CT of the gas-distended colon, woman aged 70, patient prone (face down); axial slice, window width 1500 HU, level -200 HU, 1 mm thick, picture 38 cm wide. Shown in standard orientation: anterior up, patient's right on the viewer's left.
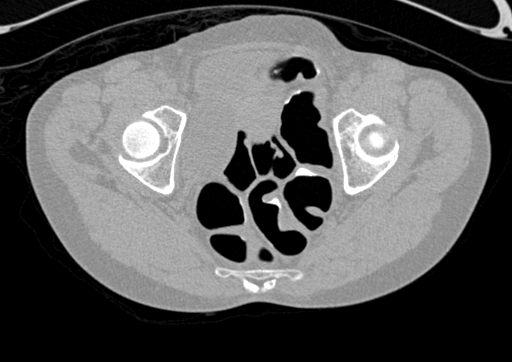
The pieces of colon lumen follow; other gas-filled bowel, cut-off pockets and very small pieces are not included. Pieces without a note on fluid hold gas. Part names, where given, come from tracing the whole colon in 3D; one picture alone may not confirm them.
Pixels: a box is [left, top, right, bottom], an outline [x, y, x, y, ...], a point [x, y].
Height: about 11 cm below the iliac crests. 7 separate pieces of colon lumen.
1. Rectosigmoid region: [197, 183, 243, 228]; 2.9 cm wide; gas-filled; some tagged residue lies along the wall.
2. Sigmoid colon, near the midline: [211, 235, 245, 261]; 1.7 cm wide.
3. Sigmoid colon, near the midline: outline [264, 181, 272, 181, 276, 185, 275, 188, 264, 193, 260, 199, 265, 204, 269, 203, 271, 197, 276, 197, 279, 201, 276, 213, 278, 230, 280, 232, 295, 231, 305, 239, 304, 247, 297, 253, 286, 254, 276, 248, 254, 219, 249, 204, 249, 196]; 1.7 cm wide; about 5% fluid, tagged bright, near 720 HU, up to 8 mm deep, fluid at [269, 197, 279, 207].
4. Sigmoid colon, near the midline: [260, 249, 271, 260]; 0.7 cm wide.
5. Sigmoid colon, on the patient's left: [279, 58, 315, 80]; 1.1 cm wide.
6. Sigmoid colon, on the patient's left: outline [303, 92, 311, 93, 311, 103, 319, 114, 316, 125, 326, 134, 331, 153, 330, 167, 301, 162, 295, 150, 281, 134, 281, 116, 285, 105, 293, 96]; 2.6 cm wide; gas-filled; some tagged residue lies along the wall.
7. Sigmoid colon, on the patient's left: outline [301, 169, 312, 172, 313, 177, 326, 179, 330, 187, 330, 203, 325, 211, 315, 205, 306, 205, 303, 208, 310, 215, 322, 220, 313, 229, 308, 228, 299, 220, 284, 195, 287, 183, 300, 177, 298, 171]; 2.3 cm wide; 5% of it is fluid, tagged (1040 HU), up to 6 mm deep, fluid at [298, 169, 313, 176].